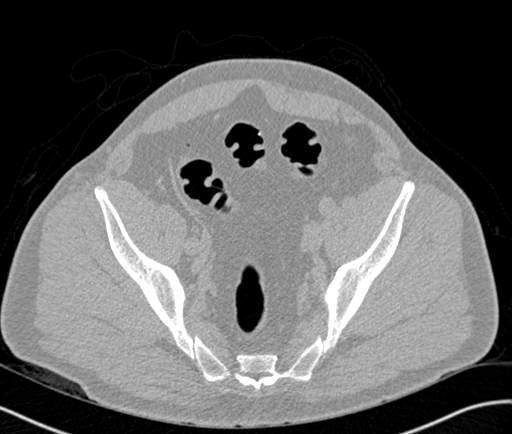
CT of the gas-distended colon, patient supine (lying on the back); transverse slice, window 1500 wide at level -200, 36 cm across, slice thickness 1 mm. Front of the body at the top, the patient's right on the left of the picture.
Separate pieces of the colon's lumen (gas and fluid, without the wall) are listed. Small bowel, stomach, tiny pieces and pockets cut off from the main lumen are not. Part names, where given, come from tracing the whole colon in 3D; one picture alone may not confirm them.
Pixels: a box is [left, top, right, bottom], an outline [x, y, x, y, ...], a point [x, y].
The slice lies about 9 cm below the top of the iliac crests. 4 separate pieces of colon lumen.
Loop of colon, on the patient's right, at outline [196, 160, 205, 161, 210, 164, 211, 172, 202, 182, 206, 188, 214, 187, 215, 186, 212, 182, 216, 179, 221, 182, 221, 187, 214, 187, 220, 190, 215, 192, 207, 203, 203, 203, 198, 198, 191, 197, 185, 191, 185, 186, 190, 183, 190, 180, 187, 177, 181, 176, 182, 168]: 1.5 cm wide, gas-filled, no fluid. Loop of colon, near the midline, at outline [237, 124, 249, 125, 256, 129, 256, 134, 262, 140, 260, 143, 254, 143, 252, 145, 252, 150, 263, 150, 263, 154, 248, 166, 242, 166, 239, 162, 240, 158, 234, 156, 234, 152, 240, 147, 239, 143, 234, 141, 230, 146, 227, 146, 226, 144, 225, 140, 228, 134]: 1.5 cm wide, filled with gas. Loop of colon, near the midline, at [236, 267, 262, 331]: 1.8 cm wide, no fluid. Loop of colon, on the patient's left, at [282, 123, 320, 164]: 1.6 cm wide, filled with gas.